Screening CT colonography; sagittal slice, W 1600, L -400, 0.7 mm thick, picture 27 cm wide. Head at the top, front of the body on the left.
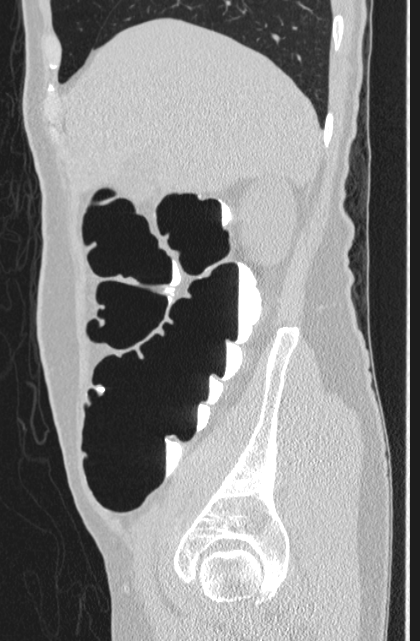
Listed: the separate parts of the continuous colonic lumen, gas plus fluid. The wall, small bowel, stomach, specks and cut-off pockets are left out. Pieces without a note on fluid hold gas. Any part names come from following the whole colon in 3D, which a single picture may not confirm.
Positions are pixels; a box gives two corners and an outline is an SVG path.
Position: supine, as the fluid layers on the posterior side.
The plane lies 9 cm right of the midline. The open lumen of the colon shows in 4 places.
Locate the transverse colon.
Outline M118 199L129 201L134 213L145 219L148 231L157 240V248L175 261L179 275L162 319L141 340L123 348L91 340L88 335L90 321L96 320L99 327L106 323L98 315L106 307L97 301L99 284L118 282L165 297L169 283H143L120 272L101 276L92 269L88 254L97 243L84 242V216L91 205L105 206Z, 3.6 cm wide, fluid fills about 5%, tagged (1160 HU), fluid at x1=164 y1=260 x2=179 y2=302; x1=93 y1=189 x2=114 y2=200, 0.7 cm wide.
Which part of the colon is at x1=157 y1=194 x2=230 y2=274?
Ascending colon, 3.7 cm wide, about 5% fluid, tagged (1830 HU), up to 8 mm deep, fluid at x1=218 y1=201 x2=230 y2=227.
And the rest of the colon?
Stretch from the ascending colon to the cecum, outline M224 264L247 267L260 298L258 319L245 340L223 341L240 349L239 367L228 378L208 375L222 390L216 401H208L204 391L197 403L206 406L202 428L187 440L163 436L181 451L168 477L135 508H107L89 486L82 449L85 407L92 403L88 392L100 397L106 390L93 383L94 370L110 355L134 351L142 360V344L163 337L166 322L174 324L170 310L177 300L192 297V282Z, 5.3 cm wide, 15% of it is fluid, tagged bright, near 1230 HU, up to 17 mm deep, fluid at x1=235 y1=264 x2=260 y2=342, x1=223 y1=342 x2=241 y2=378, x1=207 y1=376 x2=222 y2=401, x1=195 y1=404 x2=207 y2=430 and x1=164 y1=440 x2=181 y2=479.